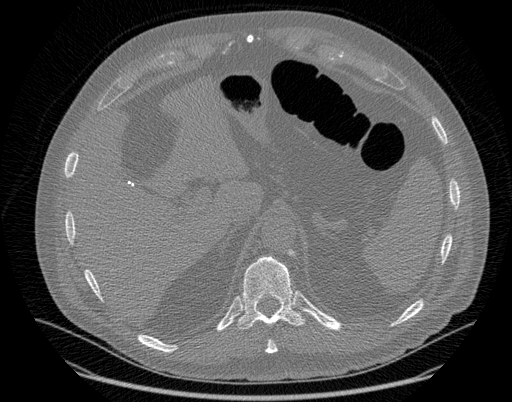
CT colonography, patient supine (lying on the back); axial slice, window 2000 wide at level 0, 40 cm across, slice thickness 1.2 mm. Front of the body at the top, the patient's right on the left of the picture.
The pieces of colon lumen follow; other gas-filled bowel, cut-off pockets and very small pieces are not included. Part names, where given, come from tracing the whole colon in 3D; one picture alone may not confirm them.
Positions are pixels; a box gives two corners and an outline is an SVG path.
Height: about 16 cm above the iliac crests. The open lumen of the colon shows in 2 places.
Splenic flexure running into the transverse colon, on the patient's left, at outline M289 60L316 68V79L326 76L338 85L342 95L349 97L356 109L353 117L360 113L367 118L369 126L355 146L349 141L342 144L325 136L313 119L303 120L282 107L272 84V74L278 64Z: 3.3 cm wide, gas only. Splenic flexure, on the patient's left, at x1=361 y1=123 x2=403 y2=169: 3.0 cm wide, gas-filled, no fluid.